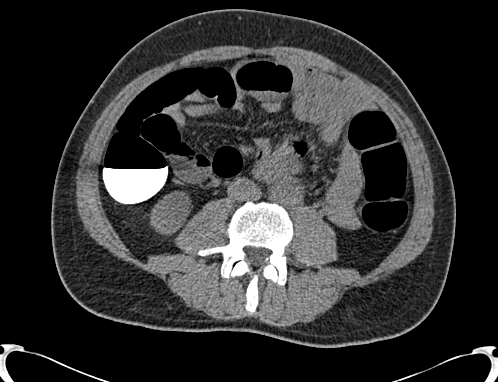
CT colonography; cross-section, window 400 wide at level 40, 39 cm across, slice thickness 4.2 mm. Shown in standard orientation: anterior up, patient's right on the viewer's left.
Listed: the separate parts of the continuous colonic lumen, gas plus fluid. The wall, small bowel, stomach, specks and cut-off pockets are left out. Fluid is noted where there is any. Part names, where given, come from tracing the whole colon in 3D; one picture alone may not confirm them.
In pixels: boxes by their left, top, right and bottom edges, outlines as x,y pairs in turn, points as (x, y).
Position: supine (lying on the back), as the fluid layers on the posterior side.
Height: about 2 cm above the iliac crests. The open lumen of the colon shows in 4 places.
| Part | Side | Place | Width | Content |
| --- | --- | --- | --- | --- |
| loop of colon | on the patient's right | (l=105, t=134, r=166, b=203) | 4.6 cm | fluid fills about 55%, contrast-tagged, about 830 HU, up to 30 mm deep, fluid at (l=105, t=165, r=166, b=203) |
| loop of colon | on the patient's left | (l=349, t=113, r=393, b=148) | 2.5 cm | gas |
| loop of colon | on the patient's left | (l=363, t=144, r=405, b=198) | 3.1 cm | gas |
| loop of colon | on the patient's left | (l=363, t=202, r=405, b=229) | 2.0 cm | gas |